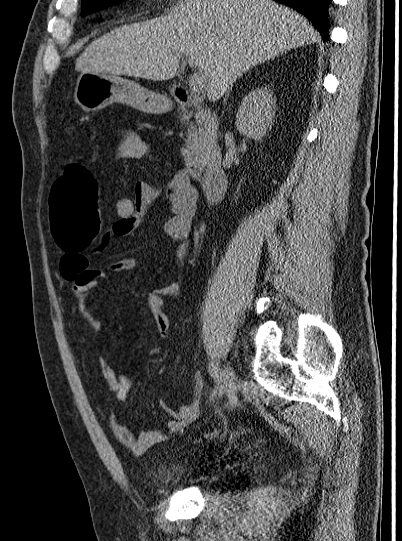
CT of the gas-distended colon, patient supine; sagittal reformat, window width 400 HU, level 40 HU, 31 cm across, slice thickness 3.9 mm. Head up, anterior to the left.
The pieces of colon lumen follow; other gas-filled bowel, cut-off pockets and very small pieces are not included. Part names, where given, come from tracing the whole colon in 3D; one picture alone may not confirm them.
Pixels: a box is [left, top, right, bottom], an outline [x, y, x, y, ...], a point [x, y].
The plane lies 4 cm right of the midline. The open lumen of the colon shows in one place.
1. Transverse colon: [50, 176, 98, 250]; 3.7 cm wide; gas only.